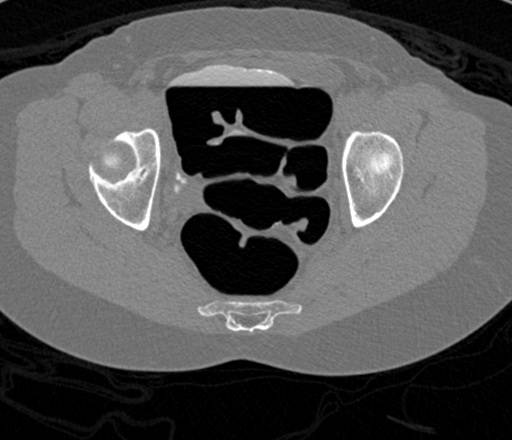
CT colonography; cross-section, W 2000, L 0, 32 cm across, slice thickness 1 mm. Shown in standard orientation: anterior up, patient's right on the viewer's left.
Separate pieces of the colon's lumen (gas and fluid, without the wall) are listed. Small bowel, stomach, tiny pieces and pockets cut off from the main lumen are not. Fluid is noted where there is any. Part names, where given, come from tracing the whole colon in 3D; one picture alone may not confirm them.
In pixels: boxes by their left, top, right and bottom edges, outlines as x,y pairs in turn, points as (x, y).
Patient prone: fluid settles along the anterior wall.
Level: about 11 cm below the iliac crests. Colon lumen: 3 pieces.
| Part | Side | Place | Width | Content |
| --- | --- | --- | --- | --- |
| sigmoid colon | across the midline | (l=166, t=66, r=331, b=189) | 3.9 cm | about 15% fluid, contrast-tagged, about 360 HU, up to 15 mm deep, fluid at (l=166, t=66, r=314, b=89) and (l=230, t=131, r=243, b=136) |
| rectum near the sigmoid colon | near the midline | (l=181, t=214, r=297, b=294) | 3.3 cm | gas |
| sigmoid colon | across the midline | outline (247,179,258,185,273,186,288,199,323,199,329,213,322,234,311,243,300,238,298,232,304,232,309,223,305,216,288,223,279,219,268,227,256,228,206,202,204,191,209,185) | 2.6 cm | gas |